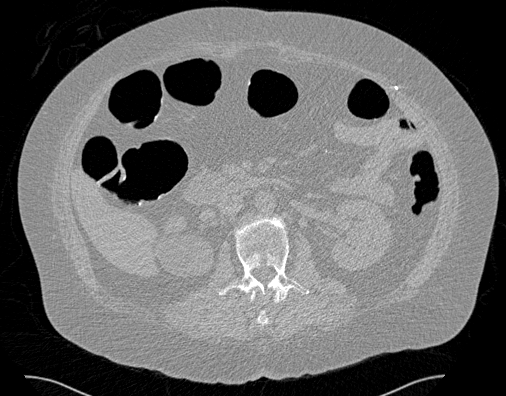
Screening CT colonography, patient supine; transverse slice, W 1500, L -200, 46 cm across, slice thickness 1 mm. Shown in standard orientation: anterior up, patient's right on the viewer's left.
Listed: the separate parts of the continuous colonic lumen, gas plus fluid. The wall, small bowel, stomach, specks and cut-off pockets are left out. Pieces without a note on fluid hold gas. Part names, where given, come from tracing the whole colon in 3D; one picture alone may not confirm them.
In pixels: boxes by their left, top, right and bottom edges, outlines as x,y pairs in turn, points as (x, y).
The slice lies about 8 cm above the iliac crests. 7 separate pieces of colon lumen.
1. Right colic (hepatic) flexure running into the ascending colon, on the patient's right: (l=82, t=137, r=117, b=180); 3.1 cm wide.
2. Transverse colon running into the right colic (hepatic) flexure, on the patient's right: outline (160,140,179,145,187,159,184,174,169,190,156,198,131,201,102,185,119,170,117,184,120,185,126,179,126,169,122,163,126,151,137,150,144,143); 4.6 cm wide; gas-filled; some tagged residue lies along the wall.
3. Transverse colon, on the patient's right: (l=109, t=70, r=161, b=127); 4.1 cm wide.
4. Transverse colon, on the patient's right: (l=163, t=58, r=220, b=105); 3.9 cm wide.
5. Transverse colon, near the midline: (l=248, t=70, r=297, b=116); 3.9 cm wide.
6. Transverse colon, on the patient's left: (l=348, t=79, r=388, b=118); 3.2 cm wide.
7. Descending colon, on the patient's left: outline (422,151,427,152,431,157,433,171,436,174,436,187,438,191,434,199,421,205,420,211,417,214,413,212,412,206,417,201,414,193,416,187,415,182,419,182,421,177,418,173,412,174,410,168,414,155); 2.0 cm wide.